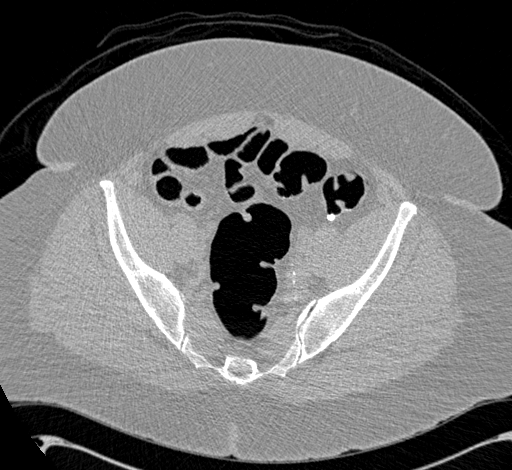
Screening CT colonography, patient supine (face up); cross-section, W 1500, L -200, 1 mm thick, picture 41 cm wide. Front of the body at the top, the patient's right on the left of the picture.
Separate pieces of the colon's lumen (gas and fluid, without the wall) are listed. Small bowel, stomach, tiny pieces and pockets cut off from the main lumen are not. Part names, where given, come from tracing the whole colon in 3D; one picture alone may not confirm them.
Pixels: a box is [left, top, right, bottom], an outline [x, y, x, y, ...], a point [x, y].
Level: about 8 cm below the iliac crests. Colon lumen: 3 pieces.
1. Colon, near the midline: [210, 203, 290, 337]; 4.1 cm wide; gas only.
2. Colon, on the patient's left: outline [293, 152, 307, 152, 318, 156, 325, 163, 325, 171, 319, 180, 311, 182, 309, 182, 306, 174, 303, 172, 300, 175, 300, 191, 286, 196, 278, 191, 277, 188, 284, 189, 285, 185, 280, 180, 276, 180, 274, 174, 280, 173, 282, 160]; 1.9 cm wide; gas-filled, no fluid.
3. Colon, on the patient's left: outline [341, 175, 347, 182, 354, 180, 357, 176, 360, 177, 362, 180, 363, 192, 355, 205, 352, 207, 347, 207, 346, 202, 340, 198, 334, 199, 334, 204, 337, 206, 339, 211, 335, 213, 331, 211, 329, 213, 323, 189, 324, 184, 329, 178, 332, 178, 332, 189, 336, 191, 341, 185, 338, 181, 338, 177]; 1.7 cm wide; gas, with bright residue at its wall.